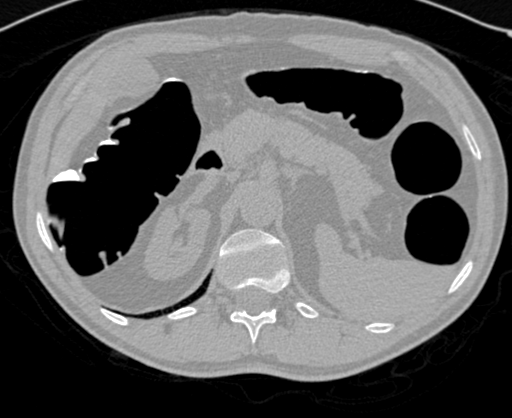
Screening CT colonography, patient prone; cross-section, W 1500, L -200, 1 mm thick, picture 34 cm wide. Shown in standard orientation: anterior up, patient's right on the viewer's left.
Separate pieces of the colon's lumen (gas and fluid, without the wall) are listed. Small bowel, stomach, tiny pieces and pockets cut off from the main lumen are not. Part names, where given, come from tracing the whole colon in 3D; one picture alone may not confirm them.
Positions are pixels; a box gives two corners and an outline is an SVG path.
The slice lies about 14 cm above the top of the iliac crests. The open lumen of the colon shows in 4 places.
1. Transverse colon running into the right colic (hepatic) flexure, on the patient's right: outline M169 78H176L187 87L199 124L190 161L181 174L174 175L178 181L172 190L166 195L153 192L157 203L137 226L128 249L123 254L117 250V258L109 264L107 252L100 250L97 256L103 267L90 274H79L68 261L66 246L58 244L50 227L61 240L65 219L50 212L47 195L51 180L61 172L74 170L84 182V165L100 158L99 147L117 146L120 141L112 134L131 123L129 116L115 124L113 120L144 104Z; 4.8 cm wide; under 5% fluid, tagged bright, near 1290 HU, up to 9 mm deep, fluid at x1=51 y1=170 x2=81 y2=183.
2. Transverse colon, on the patient's left: outline M290 69L343 70L391 80L401 88V115L385 134L368 137L351 125L356 117L354 112L345 118L340 110L319 111L307 107L303 100L278 102L270 95L258 96L246 80L257 73Z; 3.2 cm wide; no fluid.
3. Transverse colon, on the patient's left: x1=392 y1=122 x2=460 y2=194; 4.3 cm wide; gas only.
4. Descending colon, on the patient's left: x1=405 y1=196 x2=468 y2=263; 4.0 cm wide; gas only.